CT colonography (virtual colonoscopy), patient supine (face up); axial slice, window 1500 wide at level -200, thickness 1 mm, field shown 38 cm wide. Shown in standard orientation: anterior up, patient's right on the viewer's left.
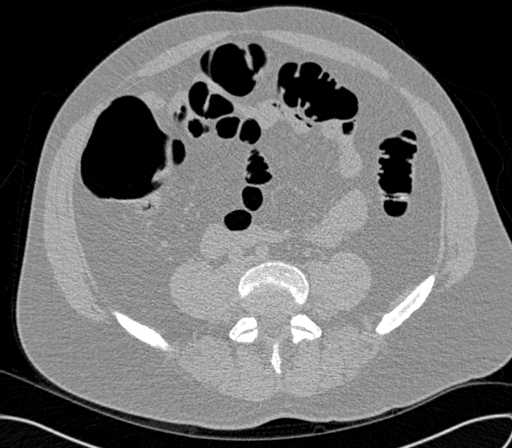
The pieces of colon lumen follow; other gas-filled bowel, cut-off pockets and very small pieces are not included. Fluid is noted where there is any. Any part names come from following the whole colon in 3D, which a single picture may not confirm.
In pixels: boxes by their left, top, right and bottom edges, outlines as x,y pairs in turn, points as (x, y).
Height: at the top of the iliac crests. 7 separate pieces of colon lumen.
Cecum, on the patient's right, at (l=81, t=96, r=166, b=201): 5.5 cm wide, almost all gas. Cecum, on the patient's right, at (l=173, t=140, r=184, b=163): 0.9 cm wide. Transverse colon, on the patient's right, at (l=201, t=52, r=208, b=72): 0.6 cm wide. Transverse colon, on the patient's right, at (l=210, t=44, r=264, b=95): 2.7 cm wide. Transverse colon, on the patient's left, at outline (287,63,296,64,292,75,294,78,300,76,304,63,318,65,321,69,318,79,327,73,326,80,329,82,333,79,335,90,342,87,355,96,355,113,348,118,315,120,318,118,315,114,308,116,305,113,311,106,309,101,306,100,301,106,302,100,299,96,296,105,290,106,284,100,285,88,278,85,280,69): 2.4 cm wide. Descending colon near the sigmoid colon, on the patient's left, at (l=379, t=138, r=416, b=192): 2.0 cm wide. Junction of the sigmoid and descending colon, on the patient's left, at (l=384, t=200, r=406, b=215): 1.0 cm wide.